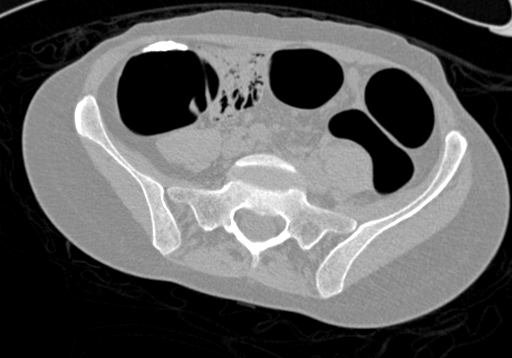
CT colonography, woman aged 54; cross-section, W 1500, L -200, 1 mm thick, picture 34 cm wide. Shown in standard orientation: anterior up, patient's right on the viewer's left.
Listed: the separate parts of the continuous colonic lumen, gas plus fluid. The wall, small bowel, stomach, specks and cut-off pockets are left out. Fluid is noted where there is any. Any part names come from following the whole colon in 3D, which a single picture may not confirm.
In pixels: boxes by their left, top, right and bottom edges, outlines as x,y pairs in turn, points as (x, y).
Position: prone (face down), as the fluid layers on the anterior side.
The slice lies about 4 cm below the iliac crests. Colon lumen: 4 pieces.
1. Ascending colon near the cecum, on the patient's right: (l=118, t=41, r=217, b=134); 4.8 cm wide; about 5% fluid, contrast-tagged, about 1280 HU, up to 9 mm deep, fluid at (l=142, t=41, r=188, b=53).
2. Transverse colon, on the patient's left: (l=270, t=49, r=342, b=108); 3.8 cm wide.
3. Junction of the sigmoid and descending colon, on the patient's left: outline (350,110,362,112,409,158,411,175,396,189,390,192,378,191,374,184,374,164,370,153,360,143,331,132,331,119); 2.5 cm wide.
4. Transverse colon, on the patient's left: (l=365, t=69, r=433, b=147); 3.6 cm wide.